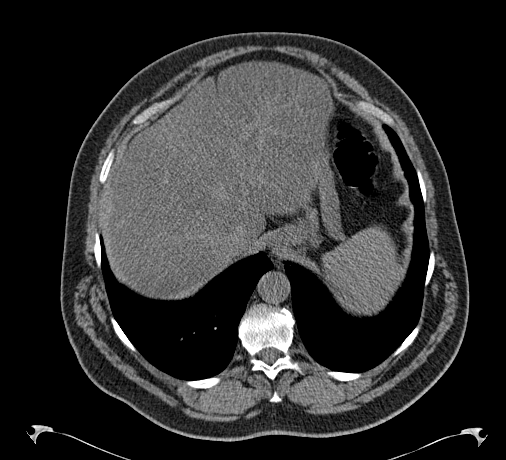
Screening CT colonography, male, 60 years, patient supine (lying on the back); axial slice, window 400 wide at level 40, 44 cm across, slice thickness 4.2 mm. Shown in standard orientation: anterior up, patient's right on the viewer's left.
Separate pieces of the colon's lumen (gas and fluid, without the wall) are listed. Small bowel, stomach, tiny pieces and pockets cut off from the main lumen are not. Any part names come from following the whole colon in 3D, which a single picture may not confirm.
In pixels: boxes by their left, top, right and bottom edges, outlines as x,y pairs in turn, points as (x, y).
The slice lies about 17 cm above the iliac crests. Colon lumen: one piece.
1. Splenic flexure, on the patient's left: (l=335, t=134, r=374, b=185); 2.6 cm wide; filled with gas.